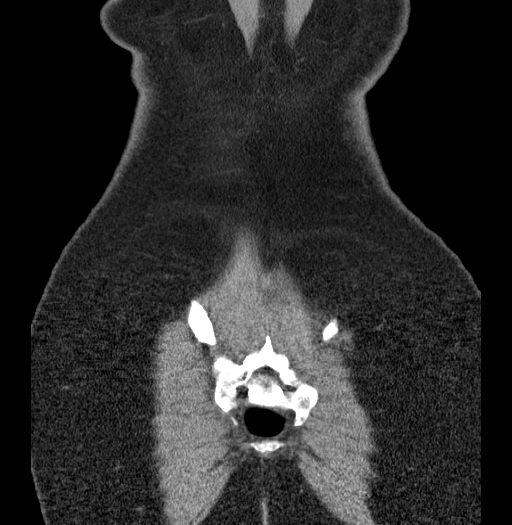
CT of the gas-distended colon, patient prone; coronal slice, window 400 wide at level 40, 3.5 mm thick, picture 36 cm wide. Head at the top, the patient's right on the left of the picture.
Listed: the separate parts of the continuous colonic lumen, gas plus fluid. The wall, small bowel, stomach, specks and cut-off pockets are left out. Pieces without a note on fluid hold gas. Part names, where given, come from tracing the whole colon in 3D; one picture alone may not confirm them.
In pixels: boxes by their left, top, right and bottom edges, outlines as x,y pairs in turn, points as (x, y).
Colon lumen: one piece.
1. Rectum, near the midline: (l=252, t=413, r=277, b=433); 1.2 cm wide.